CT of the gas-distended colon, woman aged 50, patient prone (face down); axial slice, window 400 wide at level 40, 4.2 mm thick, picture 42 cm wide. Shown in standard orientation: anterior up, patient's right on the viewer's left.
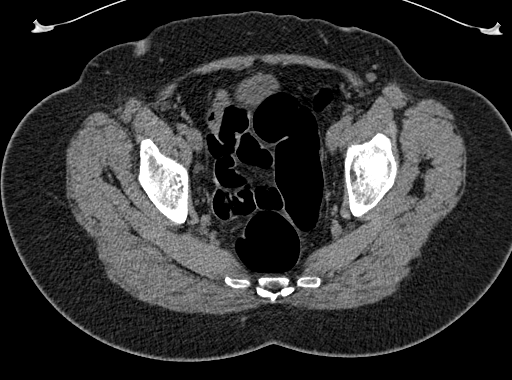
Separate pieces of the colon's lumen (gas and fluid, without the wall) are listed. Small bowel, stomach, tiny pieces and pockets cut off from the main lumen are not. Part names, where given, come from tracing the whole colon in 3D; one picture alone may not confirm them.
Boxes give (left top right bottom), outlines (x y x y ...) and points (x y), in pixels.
The slice lies about 10 cm below the top of the iliac crests. The open lumen of the colon shows in 3 places.
1. Rectum near the sigmoid colon, near the midline: (238 213 298 270); 4.2 cm wide; no fluid.
2. Sigmoid colon near the rectum, on the patient's left: outline (278 95 293 98 295 110 307 111 316 127 321 192 315 219 305 228 287 210 286 198 276 180 277 147 292 134 268 140 259 135 254 125 259 108); 3.7 cm wide; gas only.
3. Sigmoid colon, on the patient's left: (316 93 326 106); 0.7 cm wide; filled with gas.
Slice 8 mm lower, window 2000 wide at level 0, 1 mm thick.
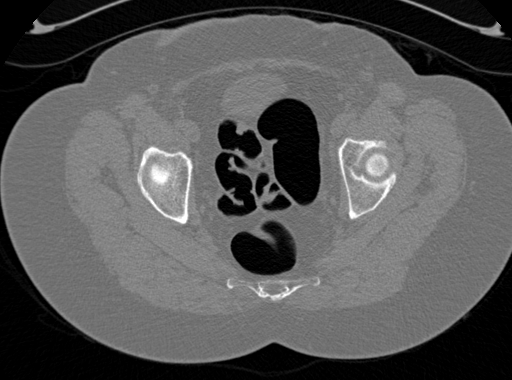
Colon lumen: 2 pieces.
1. Rectum near the sigmoid colon, near the midline: outline (271 222 280 227 283 234 289 238 286 241 291 246 289 247 292 249 294 262 290 268 279 272 264 274 253 272 241 265 234 256 231 249 232 240 239 233 247 233 276 250 278 248 277 238 264 226); 2.7 cm wide; filled with gas.
2. Sigmoid colon, on the patient's left: (258 99 319 203); 3.7 cm wide; no fluid.
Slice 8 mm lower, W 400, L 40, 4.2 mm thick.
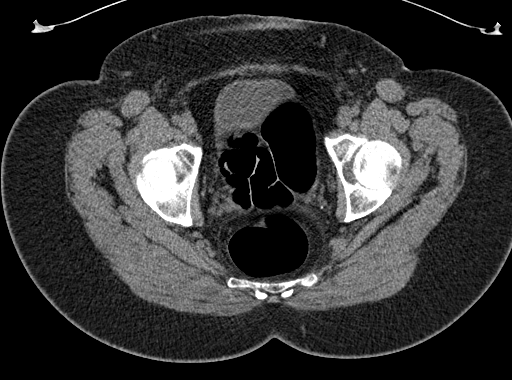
2 separate pieces of colon lumen.
1. Rectum, near the midline: (230 219 306 275); 3.7 cm wide; gas-filled, no fluid.
2. Sigmoid colon, on the patient's left: (262 106 314 187); 3.6 cm wide; gas only.